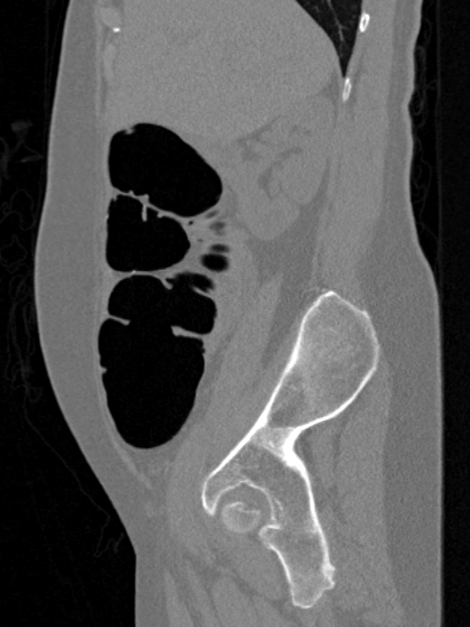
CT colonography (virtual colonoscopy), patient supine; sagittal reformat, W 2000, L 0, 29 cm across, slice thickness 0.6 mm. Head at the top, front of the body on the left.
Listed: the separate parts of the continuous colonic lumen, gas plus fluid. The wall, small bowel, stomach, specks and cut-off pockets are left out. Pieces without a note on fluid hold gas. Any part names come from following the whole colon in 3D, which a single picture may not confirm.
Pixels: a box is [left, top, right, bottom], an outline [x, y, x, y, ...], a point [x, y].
The plane lies 6 cm right of the midline. The open lumen of the colon shows in 4 places.
Colonic loop at [99, 274, 215, 447]: 5.6 cm wide. Colonic loop at [107, 196, 189, 270]: 3.0 cm wide. Colonic loop at [109, 124, 220, 215]: 4.1 cm wide. Colonic loop at [203, 255, 225, 269]: 0.9 cm wide.